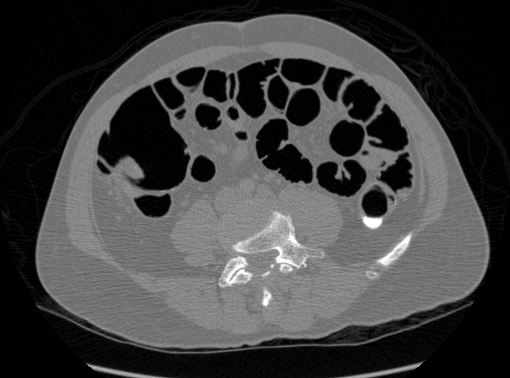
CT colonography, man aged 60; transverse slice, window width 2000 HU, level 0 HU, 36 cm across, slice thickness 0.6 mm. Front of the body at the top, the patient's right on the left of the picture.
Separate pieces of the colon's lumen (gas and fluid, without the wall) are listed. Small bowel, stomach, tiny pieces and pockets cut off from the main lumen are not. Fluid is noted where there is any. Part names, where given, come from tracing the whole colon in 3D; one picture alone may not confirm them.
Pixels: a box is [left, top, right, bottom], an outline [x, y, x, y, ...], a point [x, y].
The fluid lies against the back wall of the bowel, so the patient is supine (lying on the back).
Level: at the top of the iliac crests. 2 separate pieces of colon lumen.
| Part | Side | Place | Width | Content |
| --- | --- | --- | --- | --- |
| cecum | on the patient's right | outline [148, 86, 167, 113, 170, 126, 185, 144, 183, 154, 189, 156, 183, 178, 169, 188, 140, 186, 144, 170, 129, 154, 111, 165, 98, 152, 102, 135, 110, 135, 111, 121, 121, 105] | 4.1 cm | gas |
| descending colon | on the patient's left | [362, 190, 386, 228] | 1.7 cm | fluid fills about 30%, tagged (1130 HU), up to 11 mm deep, fluid at [364, 213, 382, 228] |
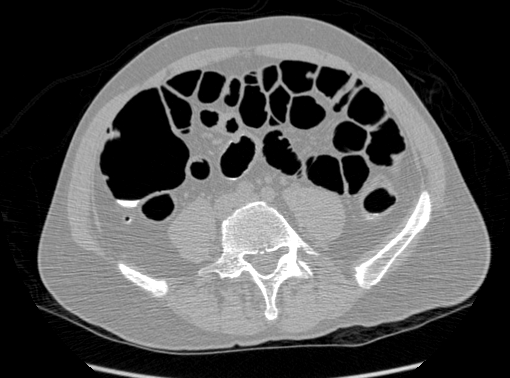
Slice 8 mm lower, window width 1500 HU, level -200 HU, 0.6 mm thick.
3 separate pieces of colon lumen.
| Part | Side | Place | Width | Content |
| --- | --- | --- | --- | --- |
| cecum | on the patient's right | outline [154, 88, 171, 132, 188, 150, 184, 178, 172, 188, 149, 192, 135, 205, 124, 206, 107, 183, 109, 176, 101, 169, 101, 155, 108, 141, 121, 136, 120, 130, 113, 128, 118, 113, 140, 92] | 4.8 cm | under 5% fluid, contrast-tagged, about 840 HU, up to 6 mm deep, fluid at [117, 198, 138, 206] |
| sigmoid colon | near the midline | outline [243, 136, 248, 138, 253, 143, 253, 154, 246, 165, 246, 168, 236, 176, 235, 179, 229, 179, 222, 170, 221, 159, 230, 145, 232, 143, 239, 143] | 1.8 cm | gas |
| junction of the sigmoid and descending colon | on the patient's left | [364, 189, 394, 211] | 1.5 cm | gas |
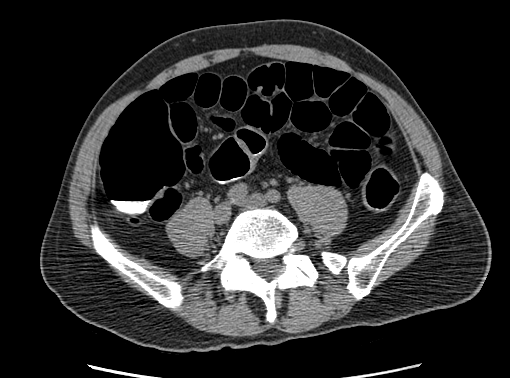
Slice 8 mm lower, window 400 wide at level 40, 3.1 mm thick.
The open lumen of the colon shows in 4 places.
| Part | Side | Place | Width | Content |
| --- | --- | --- | --- | --- |
| cecum | on the patient's right | [101, 91, 183, 212] | 5.1 cm | about 5% fluid, contrast-tagged, about 800 HU, up to 10 mm deep, fluid at [111, 199, 149, 212] |
| sigmoid colon | near the midline | [212, 138, 248, 183] | 2.3 cm | fluid fills about 5%, tagged (240 HU), up to 4 mm deep, fluid at [217, 179, 229, 183] |
| sigmoid colon | near the midline | outline [241, 130, 246, 130, 262, 138, 264, 142, 263, 146, 258, 151, 254, 152, 247, 142, 238, 135, 239, 131] | 1.0 cm | gas |
| junction of the sigmoid and descending colon | on the patient's left | [367, 170, 397, 206] | 1.8 cm | gas |